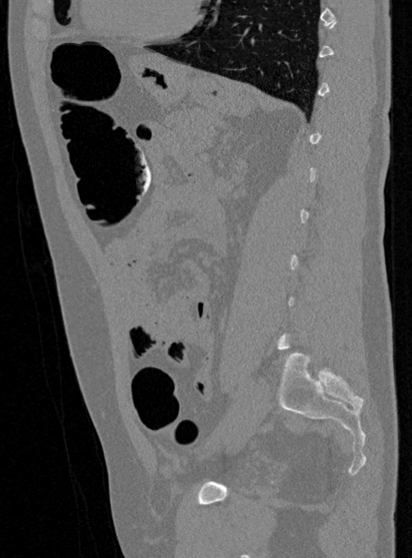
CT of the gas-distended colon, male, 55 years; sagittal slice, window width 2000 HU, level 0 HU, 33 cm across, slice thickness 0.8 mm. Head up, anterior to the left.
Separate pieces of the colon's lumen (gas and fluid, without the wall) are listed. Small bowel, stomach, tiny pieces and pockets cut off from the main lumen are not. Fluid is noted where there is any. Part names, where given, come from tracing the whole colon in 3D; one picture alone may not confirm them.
Pixels: a box is [left, top, right, bottom], an outline [x, y, x, y, ...], a point [x, y].
Position: supine (face up), as the fluid layers on the posterior side.
The plane lies 4 cm left of the midline. 4 separate pieces of colon lumen.
Colonic loop at [51, 42, 120, 100]: 4.5 cm wide. Colonic loop at outline [65, 103, 91, 107, 105, 114, 112, 120, 111, 129, 124, 130, 124, 137, 133, 143, 134, 150, 145, 156, 151, 173, 149, 187, 117, 222, 91, 219, 87, 210, 96, 207, 81, 201, 77, 185, 81, 178, 73, 168, 67, 146, 71, 139, 64, 137, 61, 127, 62, 116, 71, 111, 61, 110]: 5.4 cm wide, 5% of it is fluid, tagged (350 HU), up to 14 mm deep, fluid at [135, 151, 151, 199]. Colonic loop at [132, 367, 178, 429]: 3.2 cm wide. Colonic loop at [176, 420, 197, 443]: 1.6 cm wide.